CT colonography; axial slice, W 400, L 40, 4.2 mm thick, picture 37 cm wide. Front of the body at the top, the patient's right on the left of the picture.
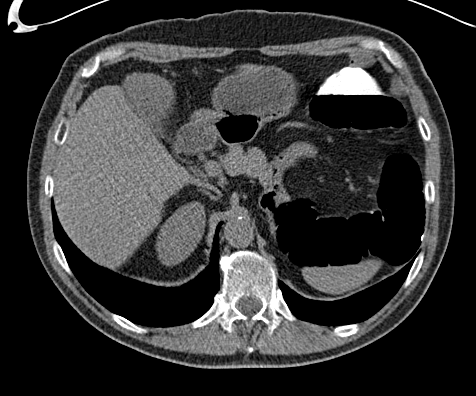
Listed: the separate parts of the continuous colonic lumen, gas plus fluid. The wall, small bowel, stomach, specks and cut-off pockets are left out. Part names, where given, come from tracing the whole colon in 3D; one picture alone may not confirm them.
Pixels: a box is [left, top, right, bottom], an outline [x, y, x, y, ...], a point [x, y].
The fluid lies against the front wall of the bowel, so the patient is prone.
The slice lies about 14 cm above the top of the iliac crests. 2 separate pieces of colon lumen.
1. Colonic loop, on the patient's left: outline [397, 157, 416, 166, 423, 208, 419, 243, 406, 260, 393, 262, 383, 252, 371, 251, 367, 244, 364, 253, 357, 246, 359, 258, 355, 261, 331, 263, 328, 259, 325, 264, 309, 264, 291, 257, 279, 232, 281, 208, 286, 210, 302, 202, 314, 214, 315, 222, 348, 222, 377, 213, 383, 225, 383, 212, 389, 208, 380, 205, 379, 192, 388, 162]; 3.3 cm wide; no fluid.
2. Colonic loop, on the patient's left: [312, 67, 404, 127]; 4.0 cm wide; fluid fills about 35%, contrast-tagged, about 310 HU, up to 24 mm deep, fluid at [316, 67, 386, 97].